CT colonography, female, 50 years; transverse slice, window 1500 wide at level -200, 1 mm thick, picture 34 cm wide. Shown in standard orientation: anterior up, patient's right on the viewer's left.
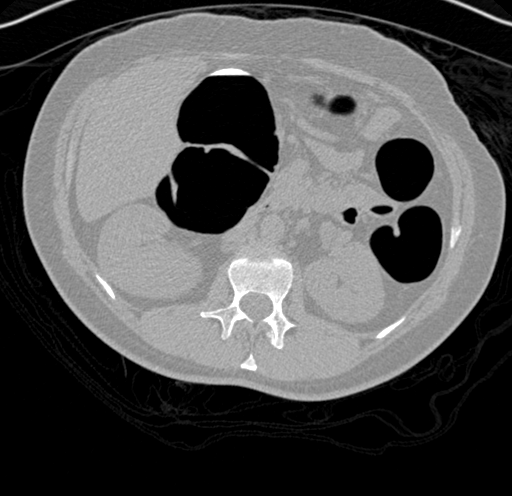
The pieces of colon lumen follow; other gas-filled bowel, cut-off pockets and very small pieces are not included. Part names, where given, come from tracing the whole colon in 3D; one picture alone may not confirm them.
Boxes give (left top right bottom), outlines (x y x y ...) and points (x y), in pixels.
The fluid lies against the front wall of the bowel, so the patient is prone (lying on the front).
Level: about 10 cm above the top of the iliac crests. The open lumen of the colon shows in 5 places.
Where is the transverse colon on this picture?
Near the midline, outline (222 69 246 72 266 92 273 116 272 133 277 140 277 160 272 171 231 143 184 141 179 134 177 124 183 102 203 80), 4.8 cm wide, a little fluid, tagged (1060 HU), up to 5 mm deep, fluid at (211 69 246 76); on the patient's left, (331 97 353 112), 1.0 cm wide, filled with gas; on the patient's left, (376 139 433 200), 3.7 cm wide, no fluid.
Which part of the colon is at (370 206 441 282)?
Descending colon, 3.2 cm wide, gas only.
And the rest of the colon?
Right colic (hepatic) flexure running into the ascending colon, on the patient's right, (156 147 268 232), 4.9 cm wide, filled with gas.